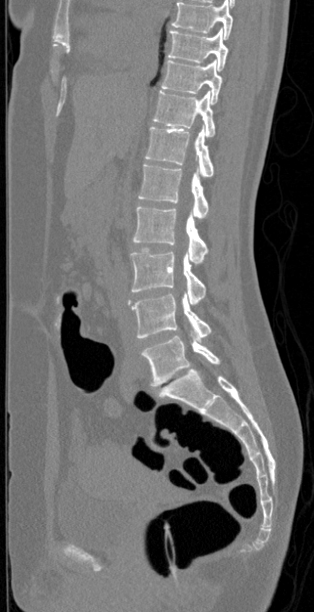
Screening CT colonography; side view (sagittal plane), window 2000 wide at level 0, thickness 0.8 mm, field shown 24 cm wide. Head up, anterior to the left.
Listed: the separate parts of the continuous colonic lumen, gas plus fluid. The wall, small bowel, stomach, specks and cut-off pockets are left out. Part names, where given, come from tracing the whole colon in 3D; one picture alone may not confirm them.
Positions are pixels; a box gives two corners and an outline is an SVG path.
Patient prone (face down): fluid settles along the front wall.
The plane lies in the midline. Colon lumen: 4 pieces.
Transverse colon at outline M70 293L76 301V306L72 304L70 309L79 319V335L106 345L113 358L110 374L92 391L78 386L66 375L69 367L62 347V334L55 326L56 317L53 312L58 307L57 297Z: 3.4 cm wide, fluid fills about 10%, near 160 HU, up to 9 mm deep, fluid at x1=53 y1=295 x2=64 y2=329. Rectum at outline M198 501L213 502L221 507L237 522L238 532L224 547L198 555L185 567H179L171 526L167 519H163L167 574L158 572L147 551V532L151 522L166 511Z: 4.1 cm wide, gas, with bright residue at its wall. Sigmoid colon at outline M168 404L180 407L183 416L189 410L195 412L201 422H207L233 436L243 457L237 467L239 474L235 478L218 482L216 474L202 459L201 450L196 448L192 451L187 445H181L175 431L162 428L158 435L167 443L160 444L156 440L157 409Z: 3.0 cm wide, no fluid. Rectosigmoid region at x1=229 y1=484 x2=255 y2=517: 1.9 cm wide, filled with gas.